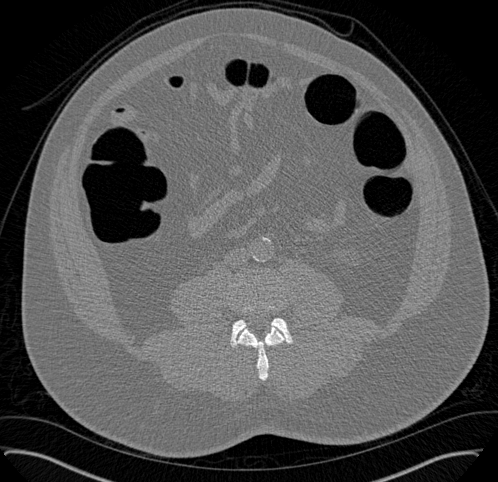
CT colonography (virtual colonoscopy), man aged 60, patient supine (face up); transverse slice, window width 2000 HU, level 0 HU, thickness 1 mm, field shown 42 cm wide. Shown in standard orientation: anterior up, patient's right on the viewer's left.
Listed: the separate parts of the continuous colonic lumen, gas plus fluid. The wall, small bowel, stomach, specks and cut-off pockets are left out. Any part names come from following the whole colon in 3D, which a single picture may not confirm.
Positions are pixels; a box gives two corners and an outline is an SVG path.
The slice lies about 3 cm above the iliac crests. The open lumen of the colon shows in 6 places.
1. Ascending colon near the cecum, on the patient's right: x1=83 y1=128 x2=166 y2=242; 4.7 cm wide; no fluid.
2. Transverse colon, near the midline: x1=226 y1=60 x2=246 y2=85; 1.7 cm wide; gas-filled, no fluid.
3. Transverse colon, near the midline: x1=249 y1=64 x2=267 y2=86; 1.5 cm wide; filled with gas.
4. Sigmoid colon, on the patient's left: x1=305 y1=75 x2=355 y2=124; 4.0 cm wide; gas only.
5. Sigmoid colon, on the patient's left: x1=354 y1=112 x2=405 y2=168; 4.0 cm wide; gas only.
6. Descending colon, on the patient's left: x1=364 y1=176 x2=411 y2=215; 3.1 cm wide; gas-filled, no fluid.